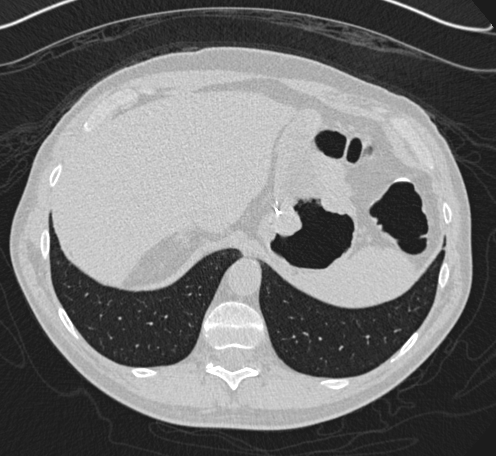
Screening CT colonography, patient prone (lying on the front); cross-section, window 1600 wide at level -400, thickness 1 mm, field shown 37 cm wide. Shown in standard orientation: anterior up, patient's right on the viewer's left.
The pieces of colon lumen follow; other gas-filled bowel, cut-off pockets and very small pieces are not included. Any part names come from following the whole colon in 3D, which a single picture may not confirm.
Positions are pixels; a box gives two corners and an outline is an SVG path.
Level: about 15 cm above the top of the iliac crests. The open lumen of the colon shows in 3 places.
1. Transverse colon, on the patient's left: x1=316 y1=131 x2=345 y2=157; 1.8 cm wide; no fluid.
2. Transverse colon, on the patient's left: x1=347 y1=138 x2=361 y2=162; 0.9 cm wide; filled with gas.
3. Left colic (splenic) flexure, on the patient's left: outline M402 177L408 179L413 186L426 220L427 230L418 236L419 239H425V246L416 253L402 249L399 240L384 230L383 225L378 223V218L370 213V209L395 180Z; 3.3 cm wide; a little fluid, tagged bright, near 500 HU, up to 4 mm deep, fluid at x1=395 y1=177 x2=408 y2=182.